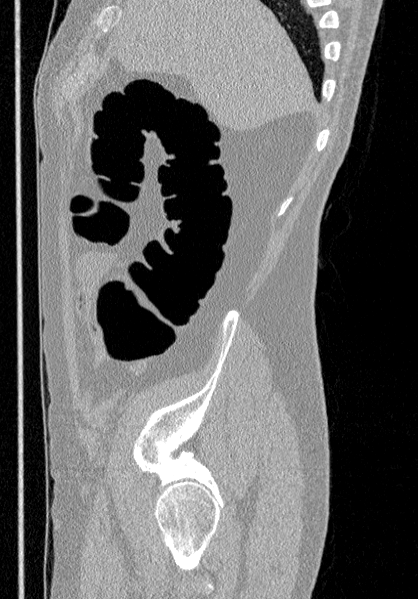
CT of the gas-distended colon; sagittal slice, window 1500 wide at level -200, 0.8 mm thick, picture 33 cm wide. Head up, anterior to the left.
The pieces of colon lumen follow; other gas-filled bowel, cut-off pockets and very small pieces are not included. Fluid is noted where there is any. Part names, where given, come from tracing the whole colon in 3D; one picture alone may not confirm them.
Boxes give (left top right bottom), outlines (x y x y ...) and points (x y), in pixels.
Position: prone (lying on the front), as the fluid layers on the front side.
The plane lies 12 cm right of the midline. The open lumen of the colon shows in 4 places.
Transverse colon at (70 196 92 212): 1.2 cm wide. Transverse colon at (73 202 128 245): 2.7 cm wide. Cecum at outline (116 281 132 293 141 307 172 329 174 341 162 352 128 360 102 351 96 340 95 327 90 322 92 311 88 309 88 298 96 297 101 288): 4.5 cm wide, 10% of it is fluid, untagged (30 HU), fluid at (88 296 109 355). Stretch from the right colic (hepatic) flexure to the upper cecum or lowest ascending colon at outline (137 80 197 103 219 132 213 141 219 155 207 164 223 170 226 187 220 195 231 203 223 257 213 283 181 325 162 314 129 271 134 262 153 269 143 252 155 232 181 229 183 221 167 218 164 208 177 195 163 196 158 180 159 168 170 167 167 160 175 154 166 152 155 130 140 130 143 176 128 182 138 187 130 201 108 195 99 179 110 177 92 166 92 143 99 137 94 116 108 94 125 95 126 86): 5.0 cm wide, almost all gas.